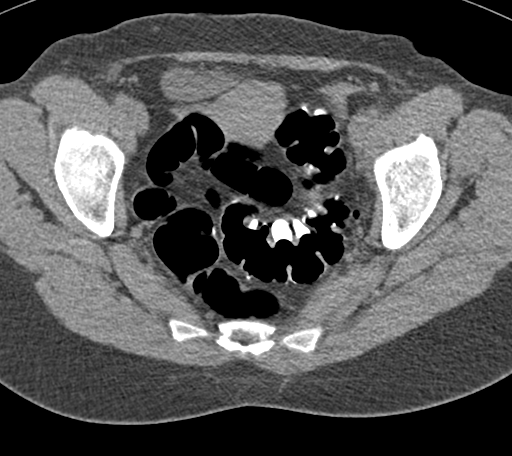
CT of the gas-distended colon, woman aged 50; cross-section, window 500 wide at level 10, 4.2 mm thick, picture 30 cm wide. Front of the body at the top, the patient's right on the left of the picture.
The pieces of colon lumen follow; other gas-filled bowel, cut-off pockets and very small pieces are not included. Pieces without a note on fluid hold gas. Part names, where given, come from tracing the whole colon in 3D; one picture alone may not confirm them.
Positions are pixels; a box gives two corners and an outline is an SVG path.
Patient prone (face down): fluid settles along the anterior wall.
The slice lies about 11 cm below the top of the iliac crests. Colon lumen: 4 pieces.
1. Sigmoid colon, on the patient's right: x1=154 y1=211 x2=217 y2=273; 2.5 cm wide.
2. Sigmoid colon near the rectum, near the midline: outline M215 271L222 272L227 279H231L236 284L237 291L241 296L253 298L254 295H262L269 299L272 305L270 309L260 314L252 309L248 312L241 313L239 311L234 314L214 306L206 298L204 292L211 275Z; 1.7 cm wide.
3. Sigmoid colon, near the midline: outline M330 203L345 211L338 224L331 220L328 225L329 231L340 237L341 252L330 262L316 247L313 255L322 268L312 279H294L291 262L284 266V279L274 275L262 278L245 268V256L238 262L225 248L227 234L223 221L230 207L238 206L244 211L241 225L247 231L259 232L265 226L264 241L274 250L279 242L278 220H283L290 230V237L285 241L297 248L303 237L299 233V221L306 228L304 235L315 237L319 231L312 223L330 215Z; 1.8 cm wide; about 5% fluid, tagged (1210 HU), up to 13 mm deep, fluid at x1=276 y1=220 x2=290 y2=241 and x1=299 y1=220 x2=306 y2=235.
4. Sigmoid colon, on the patient's left: outline M298 112H303L311 120L323 117L331 120L333 125L326 130V133L336 134L337 141L326 143L322 153L327 158L336 151L340 153L343 165L338 171L323 177L321 168L309 159L299 163L290 158L288 151L298 147L301 140L295 136L285 144L279 140L277 132L290 116Z; 1.6 cm wide.
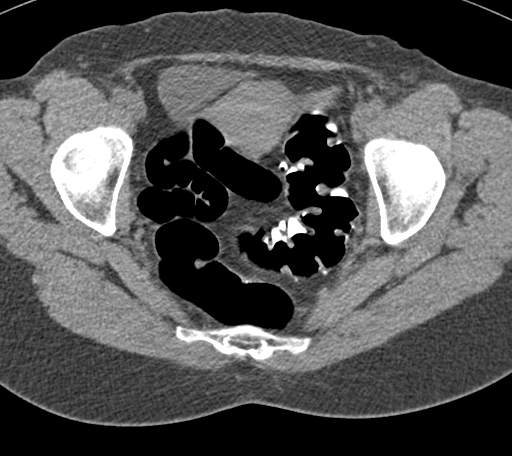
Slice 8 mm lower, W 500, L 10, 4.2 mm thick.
The open lumen of the colon shows in 2 places.
1. Sigmoid colon near the rectum, on the patient's right: outline M175 222L195 224L216 241L215 253L197 254L193 258L191 266L195 273L216 263L243 286L265 285L279 290L289 301L285 321L226 322L164 281L161 266L165 259L158 250L157 236L161 228Z; 2.5 cm wide.
2. Sigmoid colon, on the patient's left: outline M304 117L324 119L330 133L325 146L341 145L349 163L340 182L318 181L314 193L342 199L331 193L343 190L356 212L346 231L341 226L331 231L342 238L340 257L326 265L314 253L316 267L306 273L286 261L260 263L249 249L260 235L259 243L272 252L277 229L278 242L289 250L296 246L295 236H316L303 218H318L324 210L319 204L294 205L286 171L297 167L295 173L302 175L315 165L311 155L293 160L286 150Z; 1.7 cm wide; about 5% fluid, contrast-tagged, about 750 HU, up to 6 mm deep, fluid at x1=286 y1=167 x2=298 y2=174, x1=331 y1=189 x2=347 y2=198 and x1=275 y1=229 x2=280 y2=242.
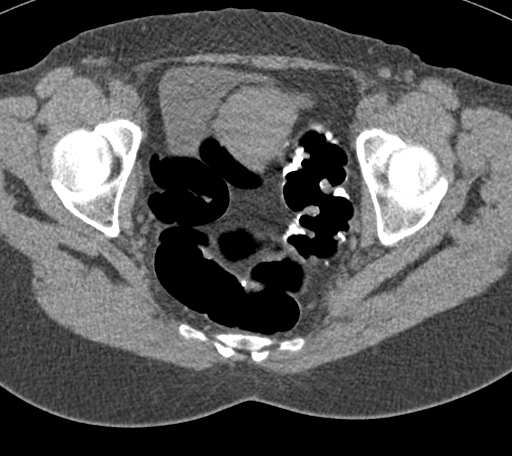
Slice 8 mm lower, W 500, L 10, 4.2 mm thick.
The open lumen of the colon shows in 3 places.
1. Sigmoid colon near the rectum, near the midline: outline M181 229L201 236L203 240L194 244L202 259L211 261L241 287L240 307L252 297L276 289L297 307L292 325L266 332L236 322L230 325L175 296L157 273L156 256L164 243L161 236Z; 2.9 cm wide.
2. Upper rectum or lowest sigmoid colon, near the midline: x1=257 y1=264 x2=296 y2=287; 1.2 cm wide.
3. Sigmoid colon, on the patient's left: outline M313 134L323 137L324 146H334L345 158L339 165L343 171L342 180L333 184L326 175L322 176L317 182L318 190L326 197L343 200L335 194L336 190L342 189L347 194L345 200L350 208L345 228H338L331 235L332 248L318 254L290 239H315L316 231L302 224L301 218L315 219L321 213L320 206L308 202L294 209L288 204L284 190L289 182L286 168L294 158H299L298 172L304 169L302 162L311 160L305 141Z; 1.8 cm wide; about 5% fluid, contrast-tagged, about 810 HU, up to 11 mm deep, fluid at x1=286 y1=156 x2=299 y2=173 and x1=335 y1=189 x2=348 y2=199.